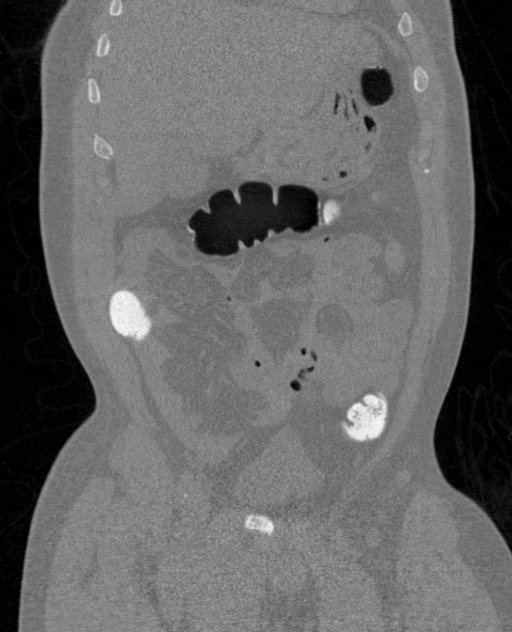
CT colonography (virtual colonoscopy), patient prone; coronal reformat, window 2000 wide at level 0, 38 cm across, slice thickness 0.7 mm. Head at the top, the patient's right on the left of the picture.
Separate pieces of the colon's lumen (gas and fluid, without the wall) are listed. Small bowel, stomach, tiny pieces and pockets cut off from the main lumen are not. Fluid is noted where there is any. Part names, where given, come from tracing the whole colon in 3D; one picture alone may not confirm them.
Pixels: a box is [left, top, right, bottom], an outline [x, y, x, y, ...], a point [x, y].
Colon lumen: 4 pieces.
Cecum, on the patient's right, at [109, 290, 150, 339]: 2.6 cm wide, filled with fluid, contrast-tagged, about 840 HU. Transverse colon, across the midline, at outline [256, 183, 269, 187, 274, 198, 284, 186, 312, 192, 317, 199, 316, 222, 299, 230, 287, 221, 287, 226, 279, 230, 268, 228, 262, 239, 249, 245, 239, 244, 232, 252, 210, 253, 199, 247, 198, 235, 190, 224, 196, 213, 209, 210, 211, 198, 219, 192, 238, 192, 244, 185]: 4.0 cm wide, a trace of fluid. Sigmoid colon, on the patient's left, at [342, 395, 387, 442]: 2.7 cm wide, filled with fluid, contrast-tagged, about 780 HU. Left colic (splenic) flexure, on the patient's left, at [363, 69, 390, 103]: 1.9 cm wide, almost all gas.